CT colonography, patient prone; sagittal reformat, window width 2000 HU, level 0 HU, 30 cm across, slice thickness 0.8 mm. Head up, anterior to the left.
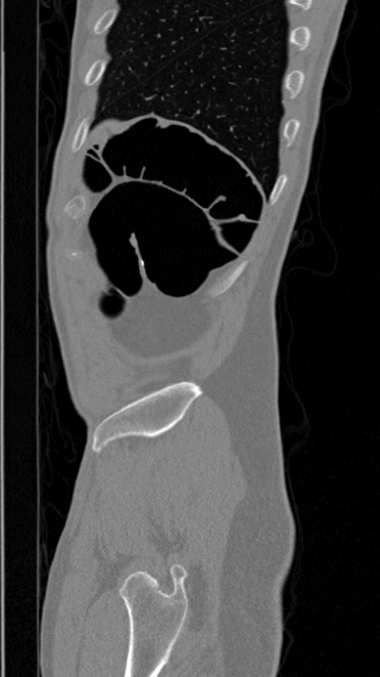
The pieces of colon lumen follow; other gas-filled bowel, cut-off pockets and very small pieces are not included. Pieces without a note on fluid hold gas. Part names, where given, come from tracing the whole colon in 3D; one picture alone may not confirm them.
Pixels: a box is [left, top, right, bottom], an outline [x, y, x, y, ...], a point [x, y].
The plane lies 12 cm right of the midline. The open lumen of the colon shows in 5 places.
Colonic loop at [84, 157, 111, 191]: 1.8 cm wide. Colonic loop at outline [132, 181, 155, 184, 187, 199, 202, 211, 216, 242, 236, 256, 211, 268, 193, 291, 171, 295, 148, 278, 132, 231, 128, 242, 137, 258, 141, 284, 136, 292, 126, 294, 110, 281, 101, 266, 89, 221, 114, 187]: 5.8 cm wide. Colonic loop at [101, 289, 123, 314]: 1.5 cm wide. Colonic loop at outline [150, 118, 156, 120, 156, 128, 184, 127, 230, 156, 246, 172, 244, 175, 261, 197, 257, 219, 242, 212, 215, 218, 210, 209, 226, 201, 224, 195, 204, 207, 186, 194, 185, 186, 179, 191, 161, 179, 143, 178, 144, 165, 138, 177, 128, 175, 124, 164, 122, 174, 116, 174, 103, 158, 107, 142]: 4.4 cm wide. Colonic loop at outline [237, 221, 256, 223, 255, 227, 251, 232, 249, 240, 241, 251, 238, 251, 225, 239, 222, 234, 223, 228, 220, 225]: 2.0 cm wide.